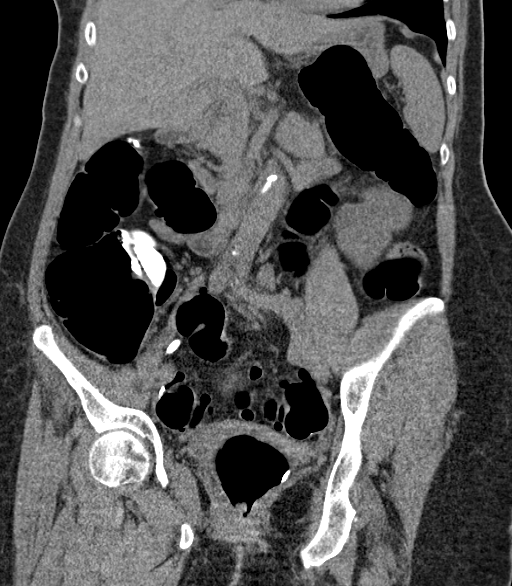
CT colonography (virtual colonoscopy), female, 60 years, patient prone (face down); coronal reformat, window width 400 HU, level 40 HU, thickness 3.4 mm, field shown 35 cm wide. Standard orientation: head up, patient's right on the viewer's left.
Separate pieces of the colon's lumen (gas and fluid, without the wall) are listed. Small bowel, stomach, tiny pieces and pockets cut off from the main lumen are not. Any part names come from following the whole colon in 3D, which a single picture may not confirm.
Pixels: a box is [left, top, right, bottom], an outline [x, y, x, y, ...], a point [x, y].
Colon lumen: 11 pieces.
1. Loop of colon, on the patient's right: outline [125, 230, 149, 237, 164, 264, 164, 274, 153, 282, 145, 273, 136, 273, 130, 262, 129, 266, 122, 262, 130, 284, 144, 283, 152, 310, 132, 356, 118, 360, 115, 359, 128, 351, 126, 348, 92, 349, 66, 325, 70, 317, 54, 308, 53, 303, 60, 304, 62, 298, 51, 296, 47, 273, 62, 255, 89, 248, 104, 253, 100, 244, 112, 233, 131, 261]; 5.1 cm wide; about 15% fluid, tagged (1660 HU), fluid at [125, 230, 164, 282].
2. Loop of colon, on the patient's right: outline [113, 143, 131, 147, 140, 161, 132, 210, 122, 214, 118, 207, 110, 205, 108, 210, 116, 216, 112, 227, 103, 228, 97, 238, 80, 245, 61, 242, 59, 226, 60, 221, 67, 220, 62, 213, 72, 185, 78, 175, 97, 177, 87, 166, 97, 153]; 3.0 cm wide; no fluid.
3. Loop of colon, on the patient's right: [150, 164, 214, 231]; 3.0 cm wide; no fluid.
4. Loop of colon, on the patient's right: outline [187, 389, 191, 394, 191, 401, 184, 416, 184, 422, 176, 427, 170, 426, 157, 412, 159, 402, 165, 395, 176, 397, 177, 395, 182, 395]; 1.8 cm wide; gas-filled, no fluid.
5. Loop of colon, on the patient's right: outline [202, 289, 207, 296, 213, 298, 221, 306, 222, 311, 217, 338, 223, 346, 223, 351, 218, 357, 213, 358, 201, 355, 191, 343, 192, 338, 210, 327, 208, 322, 197, 321, 187, 332, 182, 332, 178, 327, 179, 312, 182, 306, 194, 301, 196, 297, 202, 296]; 1.7 cm wide; no fluid.
6. Rectum, near the midline: outline [240, 437, 275, 451, 285, 464, 279, 481, 254, 497, 249, 508, 246, 498, 234, 497, 233, 500, 230, 496, 224, 487, 219, 467, 220, 456, 227, 444]; 3.7 cm wide; gas, with bright residue at its wall.
7. Loop of colon, near the midline: [284, 244, 300, 266]; 1.1 cm wide; no fluid.
8. Loop of colon, on the patient's left: [286, 385, 326, 438]; 2.3 cm wide; no fluid.
9. Loop of colon, near the midline: [290, 193, 326, 231]; 2.0 cm wide; gas only.
10. Loop of colon, on the patient's left: outline [340, 47, 352, 49, 362, 58, 381, 100, 395, 112, 400, 130, 405, 130, 426, 154, 435, 182, 429, 200, 412, 200, 390, 183, 391, 178, 380, 177, 375, 167, 364, 169, 347, 157, 331, 136, 326, 115, 305, 94, 299, 81, 301, 71, 313, 66, 326, 51]; 4.4 cm wide; gas only.
11. Loop of colon, on the patient's left: [367, 263, 417, 298]; 1.9 cm wide; gas-filled, no fluid.